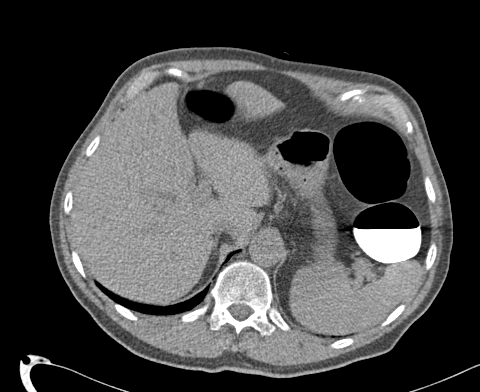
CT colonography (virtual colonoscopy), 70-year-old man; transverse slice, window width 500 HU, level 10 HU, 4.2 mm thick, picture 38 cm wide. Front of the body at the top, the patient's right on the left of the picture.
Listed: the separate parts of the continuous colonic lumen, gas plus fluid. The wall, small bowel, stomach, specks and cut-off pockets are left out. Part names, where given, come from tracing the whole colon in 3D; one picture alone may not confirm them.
Positions are pixels; a box gives two corners and an outline is an SVG path.
Patient supine: fluid settles along the back wall.
Height: about 14 cm above the top of the iliac crests. Colon lumen: 3 pieces.
1. Colonic loop, near the midline: x1=190 y1=94 x2=228 y2=118; 1.7 cm wide; no fluid.
2. Colonic loop, on the patient's left: x1=334 y1=124 x2=408 y2=201; 5.2 cm wide; gas-filled, no fluid.
3. Colonic loop, on the patient's left: x1=355 y1=204 x2=418 y2=262; 4.5 cm wide; about 60% fluid, tagged (1000 HU), up to 29 mm deep, fluid at x1=355 y1=226 x2=418 y2=262.